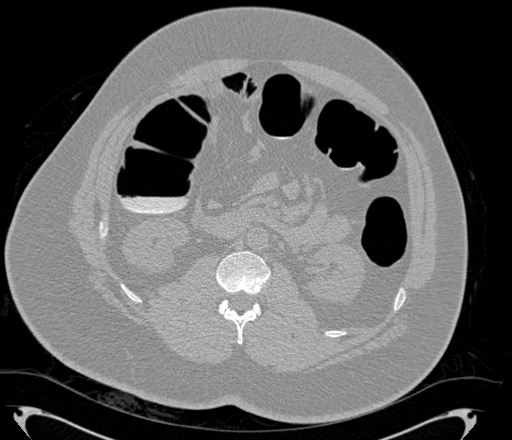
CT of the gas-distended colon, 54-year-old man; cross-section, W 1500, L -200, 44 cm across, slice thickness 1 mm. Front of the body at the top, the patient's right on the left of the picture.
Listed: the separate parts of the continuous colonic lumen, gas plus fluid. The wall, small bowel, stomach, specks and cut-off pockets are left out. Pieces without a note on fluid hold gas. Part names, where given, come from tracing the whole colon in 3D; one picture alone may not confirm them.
Positions are pixels; a box gives two corners and an outline is an SVG path.
The fluid lies against the posterior wall of the bowel, so the patient is supine (lying on the back).
The slice lies about 9 cm above the iliac crests. The open lumen of the colon shows in 5 places.
| Part | Side | Place | Width | Content |
| --- | --- | --- | --- | --- |
| ascending colon near the right colic (hepatic) flexure | on the patient's right | x1=117 y1=99 x2=206 y2=214 | 5.3 cm | about 15% fluid, tagged bright, near 280 HU, up to 19 mm deep, fluid at x1=117 y1=193 x2=186 y2=214 |
| ascending colon near the cecum | on the patient's right | outline M193 95L200 98L205 104L204 107L209 116L208 121L179 98L182 96L186 97Z | 1.2 cm | gas |
| transverse colon | on the patient's left | x1=259 y1=74 x2=311 y2=135 | 3.6 cm | gas, with bright residue at its wall |
| transverse colon | on the patient's left | outline M332 100L352 105L374 122V132L383 127L394 139L396 147L392 153L397 155L387 174L363 180L366 166L360 160L352 166H339L330 157L331 147L325 153L318 147L315 141L318 119Z | 4.1 cm | gas |
| descending colon | on the patient's left | x1=362 y1=197 x2=406 y2=265 | 3.7 cm | gas |